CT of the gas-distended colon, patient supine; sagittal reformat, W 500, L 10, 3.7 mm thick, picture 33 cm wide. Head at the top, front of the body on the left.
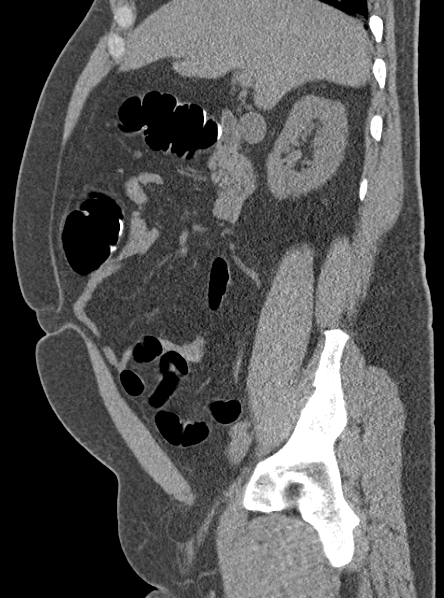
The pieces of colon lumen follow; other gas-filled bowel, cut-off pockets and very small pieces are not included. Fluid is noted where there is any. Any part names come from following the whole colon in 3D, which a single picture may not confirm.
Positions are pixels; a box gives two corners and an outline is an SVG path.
The plane lies 5 cm right of the midline. The open lumen of the colon shows in 2 places.
1. Transverse colon: x1=63 y1=199 x2=120 y2=271; 3.1 cm wide; gas, with bright residue at its wall.
2. Transverse colon: outline M153 92L174 99L172 114L186 105L187 112L191 105L197 106L202 113L199 133L210 122L219 127V137L208 145L189 147L181 153L173 150L172 141L167 143L166 148L150 145L146 140L150 133L145 132L149 125L144 123L132 129L122 121L120 112L131 99H137L142 109L145 98Z; 2.5 cm wide; gas-filled; some tagged residue lies along the wall.